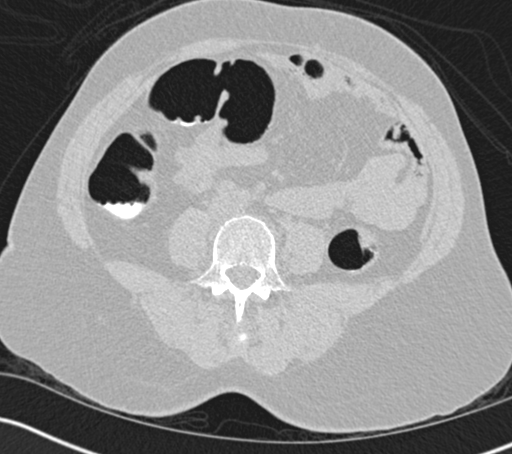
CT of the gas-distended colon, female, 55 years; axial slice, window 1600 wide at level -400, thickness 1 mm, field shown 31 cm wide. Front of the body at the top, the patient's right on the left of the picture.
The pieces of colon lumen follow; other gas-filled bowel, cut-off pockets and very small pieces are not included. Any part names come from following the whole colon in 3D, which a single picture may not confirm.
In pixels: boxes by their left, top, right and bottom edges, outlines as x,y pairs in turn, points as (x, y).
The fluid lies against the back wall of the bowel, so the patient is supine (face up).
Level: at the iliac crests. Colon lumen: 3 pieces.
1. Ascending colon near the right colic (hepatic) flexure, on the patient's right: outline (122,134,129,134,152,159,149,169,128,166,140,185,148,189,142,208,129,218,118,216,101,206,89,190,91,175,111,144); 2.7 cm wide; fluid fills about 15%, tagged bright, near 630 HU, up to 12 mm deep, fluid at (l=100, t=199, r=143, b=218).
2. Transverse colon, near the midline: (l=150, t=59, r=273, b=142); 3.2 cm wide; gas-filled; some tagged residue lies along the wall.
3. Descending colon, on the patient's left: (l=329, t=230, r=370, b=268); 1.9 cm wide; gas-filled, no fluid.